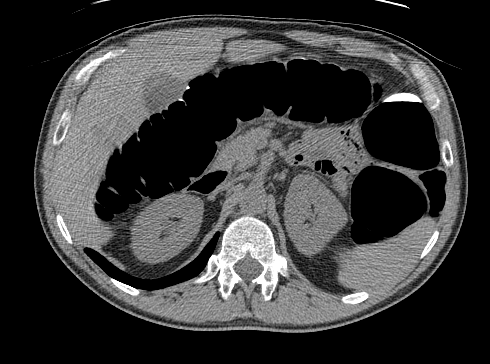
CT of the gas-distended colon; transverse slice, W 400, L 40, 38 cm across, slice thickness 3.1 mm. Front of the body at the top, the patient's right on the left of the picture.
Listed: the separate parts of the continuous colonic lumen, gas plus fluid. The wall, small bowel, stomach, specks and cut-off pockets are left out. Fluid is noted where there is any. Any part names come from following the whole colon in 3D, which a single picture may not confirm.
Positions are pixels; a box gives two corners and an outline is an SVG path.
Patient prone (lying on the front): fluid settles along the anterior wall.
Level: about 13 cm above the top of the iliac crests. The open lumen of the colon shows in 5 places.
Loop of colon, on the patient's right, at outline M101 189H104L119 197L126 204V206L120 211L114 212L111 210L98 199Z: 1.2 cm wide. Loop of colon, across the midline, at outline M295 60L314 61L321 71L332 65L346 75L360 73L369 84L361 113L340 120L326 114L321 120L295 118L292 104L278 112L259 89L261 112L242 119L234 111L233 129L212 141L211 158L200 173L186 175L184 186L176 189L166 179L171 190L152 197L137 173L146 194L130 185L139 197L130 202L109 182L115 155L120 157L133 138L142 142L139 132L146 122L153 127L151 117L165 121L163 111L171 105L188 106L184 95L192 81L272 62L282 66L288 85Z: 4.7 cm wide. Loop of colon, on the patient's left, at x1=352 y1=168 x2=422 y2=235: 4.7 cm wide. Loop of colon, on the patient's left, at x1=352 y1=225 x2=372 y2=241: 1.0 cm wide. Loop of colon, on the patient's left, at x1=363 y1=94 x2=438 y2=168: 4.9 cm wide, 5% of it is fluid, contrast-tagged, about 990 HU, up to 8 mm deep, fluid at x1=384 y1=94 x2=420 y2=103.